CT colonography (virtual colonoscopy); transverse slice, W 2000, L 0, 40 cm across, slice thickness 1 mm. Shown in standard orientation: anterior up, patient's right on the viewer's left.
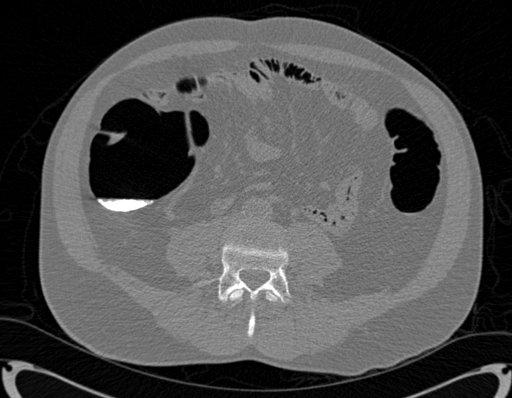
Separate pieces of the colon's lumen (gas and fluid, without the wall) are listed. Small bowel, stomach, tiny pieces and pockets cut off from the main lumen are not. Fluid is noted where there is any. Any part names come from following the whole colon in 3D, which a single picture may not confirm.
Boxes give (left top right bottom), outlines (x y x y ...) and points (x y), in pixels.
Position: supine (lying on the back), as the fluid layers on the back side.
Level: at the top of the iliac crests. Colon lumen: 4 pieces.
1. Cecum near the ascending colon, on the patient's right: (89 99 194 212); 5.5 cm wide; fluid fills about 5%, tagged bright, near 1560 HU, up to 12 mm deep, fluid at (98 197 153 212).
2. Transverse colon, on the patient's right: (178 80 194 90); 0.7 cm wide.
3. Cecum, on the patient's right: (190 111 208 145); 1.2 cm wide.
4. Descending colon near the sigmoid colon, on the patient's left: (385 109 440 215); 3.6 cm wide.